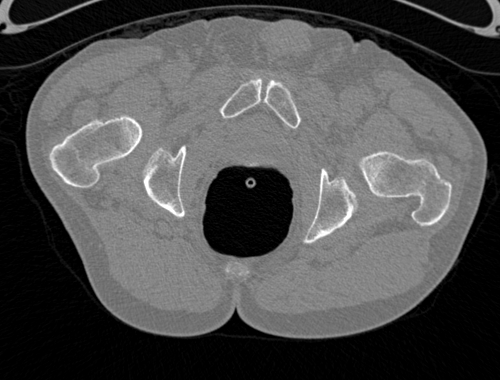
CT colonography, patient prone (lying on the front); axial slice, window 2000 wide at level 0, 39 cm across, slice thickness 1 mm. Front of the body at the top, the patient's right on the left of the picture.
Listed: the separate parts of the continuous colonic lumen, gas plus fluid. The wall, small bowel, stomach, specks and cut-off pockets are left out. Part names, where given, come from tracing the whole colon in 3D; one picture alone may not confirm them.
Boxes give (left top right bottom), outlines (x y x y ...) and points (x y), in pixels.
The slice lies about 17 cm below the iliac crests. One piece of colon lumen.
| Part | Side | Place | Width | Content |
| --- | --- | --- | --- | --- |
| rectum | near the midline | (203 163 292 256) | 6.6 cm | a little fluid, up to 4 mm deep, fluid at (242 163 257 167) |